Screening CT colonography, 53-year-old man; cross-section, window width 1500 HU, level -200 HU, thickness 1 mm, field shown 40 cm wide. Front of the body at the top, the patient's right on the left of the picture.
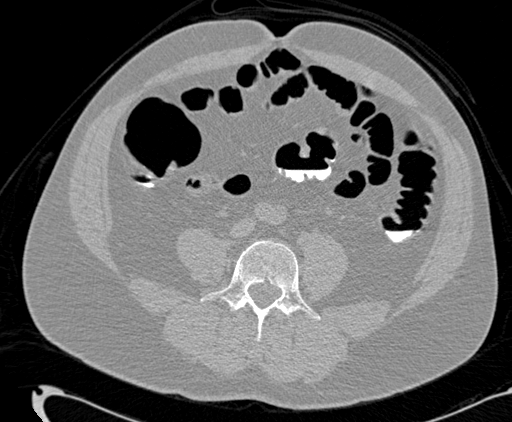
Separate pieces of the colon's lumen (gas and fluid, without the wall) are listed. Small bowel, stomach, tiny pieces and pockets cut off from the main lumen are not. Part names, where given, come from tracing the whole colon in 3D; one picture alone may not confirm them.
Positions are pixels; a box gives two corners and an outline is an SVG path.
The fluid lies against the posterior wall of the bowel, so the patient is supine.
The slice lies about 1 cm above the iliac crests. The open lumen of the colon shows in 4 places.
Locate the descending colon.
On the patient's left, outline M412 151H420L433 159L434 163L430 169L435 175L429 184L430 191L423 192L429 201L422 205L425 216L418 218L420 226L403 240L393 241L386 233L383 219L390 218L398 225L403 222L396 211L403 207L397 201L405 197L401 194L402 191L409 192L413 188L401 184L404 175L398 170L399 157L403 152Z, 2.3 cm wide, about 10% fluid, contrast-tagged, about 890 HU, up to 10 mm deep, fluid at x1=386 y1=229 x2=416 y2=241; on the patient's left, x1=405 y1=133 x2=416 y2=144, 0.7 cm wide, no fluid.
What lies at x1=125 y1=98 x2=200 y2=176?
Ascending colon, 4.7 cm wide, gas-filled, no fluid.
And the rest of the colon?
Sigmoid colon, on the patient's left, outline M312 132L331 140L330 144L334 150V155L332 158L324 156L322 159L330 168L329 174L322 179L305 175L301 181H295L279 171L276 162L277 152L283 146L294 143L299 147L297 155L303 159L309 158L311 147L306 139Z, 1.8 cm wide, about 25% fluid, tagged (1000 HU), up to 12 mm deep, fluid at x1=279 y1=166 x2=330 y2=181.